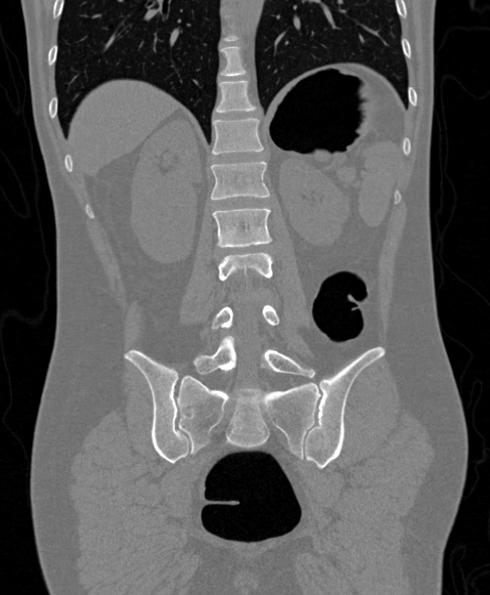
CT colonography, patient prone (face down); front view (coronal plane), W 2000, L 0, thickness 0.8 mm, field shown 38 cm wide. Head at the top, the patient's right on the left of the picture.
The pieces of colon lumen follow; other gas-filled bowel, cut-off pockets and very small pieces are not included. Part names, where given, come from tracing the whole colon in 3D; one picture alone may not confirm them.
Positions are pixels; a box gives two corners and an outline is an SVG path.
The open lumen of the colon shows in 2 places.
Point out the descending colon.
On the patient's left, x1=313 y1=272 x2=366 y2=340, 3.0 cm wide, gas only.
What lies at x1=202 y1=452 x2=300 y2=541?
Rectum near the sigmoid colon, 4.6 cm wide, filled with gas.